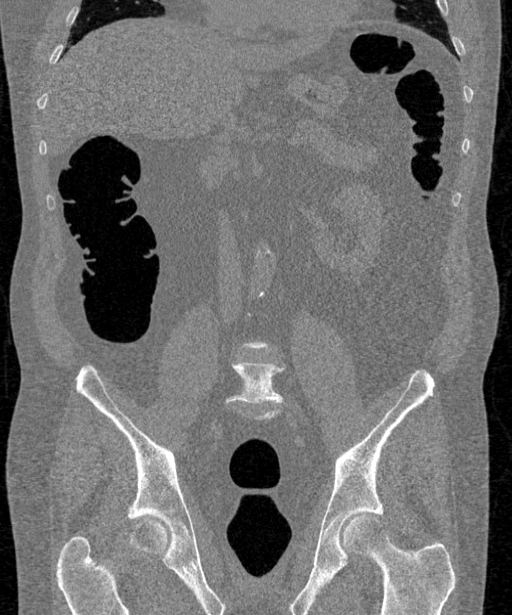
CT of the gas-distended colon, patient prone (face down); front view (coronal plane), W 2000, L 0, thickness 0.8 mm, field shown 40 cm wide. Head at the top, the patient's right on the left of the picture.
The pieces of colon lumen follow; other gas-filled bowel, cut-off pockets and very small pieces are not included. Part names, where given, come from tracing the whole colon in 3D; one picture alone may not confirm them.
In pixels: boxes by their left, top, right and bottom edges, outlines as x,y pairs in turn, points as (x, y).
The open lumen of the colon shows in 5 places.
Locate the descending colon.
On the patient's left, outline (422,70,428,72,438,85,437,92,442,97,443,107,435,113,437,117,443,118,441,135,437,136,439,150,429,156,437,161,441,173,431,189,423,188,412,171,412,160,419,154,413,146,427,139,413,130,417,121,400,104,395,93,402,78), 3.0 cm wide, gas only.
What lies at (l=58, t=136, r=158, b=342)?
Right colic (hepatic) flexure running into the ascending colon, 5.1 cm wide, filled with gas.
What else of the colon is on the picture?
Rectum, near the midline, (l=227, t=495, r=290, b=575), 4.5 cm wide, gas only.
Rectum near the sigmoid colon, near the midline, (l=230, t=440, r=279, b=487), 3.6 cm wide, no fluid.
Left colic (splenic) flexure, on the patient's left, (l=350, t=35, r=414, b=73), 2.8 cm wide, gas-filled, no fluid.